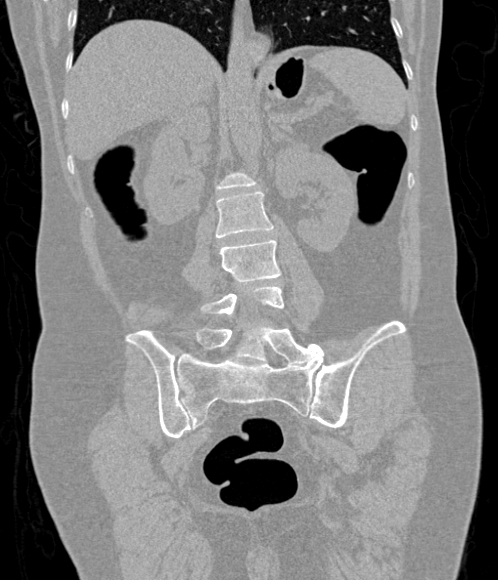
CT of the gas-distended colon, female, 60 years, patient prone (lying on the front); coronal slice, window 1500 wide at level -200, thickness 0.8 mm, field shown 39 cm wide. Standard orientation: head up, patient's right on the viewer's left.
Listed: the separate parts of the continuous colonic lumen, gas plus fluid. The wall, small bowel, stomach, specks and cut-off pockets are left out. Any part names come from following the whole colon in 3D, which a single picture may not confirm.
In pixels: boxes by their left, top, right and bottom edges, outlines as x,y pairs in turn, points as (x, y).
The open lumen of the colon shows in 3 places.
Hepatic flexure running into the ascending colon, on the patient's right, at outline (118,147,132,150,133,164,125,184,133,192,132,198,137,208,144,212,145,221,139,225,144,232,141,238,132,238,132,235,123,232,96,188,95,171,99,160,108,151): 2.6 cm wide, gas only. Rectum near the sigmoid colon, across the midline, at outline (250,419,274,422,280,429,282,443,277,450,256,450,233,461,236,464,248,459,282,461,292,468,296,480,292,496,252,510,225,502,220,492,230,481,213,483,204,471,206,457,223,440,233,436,249,440,242,427): 3.6 cm wide, gas only. Descending colon, on the patient's left, at outline (366,125,396,133,406,152,392,197,380,219,374,222,365,222,359,217,357,182,359,175,365,174,367,169,347,168,324,149,325,144,336,137): 3.5 cm wide, no fluid.